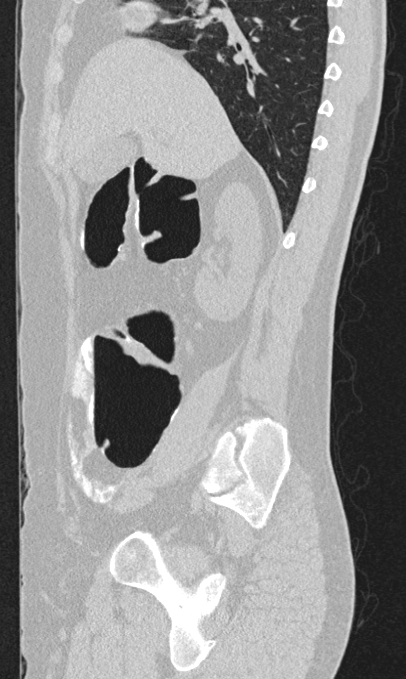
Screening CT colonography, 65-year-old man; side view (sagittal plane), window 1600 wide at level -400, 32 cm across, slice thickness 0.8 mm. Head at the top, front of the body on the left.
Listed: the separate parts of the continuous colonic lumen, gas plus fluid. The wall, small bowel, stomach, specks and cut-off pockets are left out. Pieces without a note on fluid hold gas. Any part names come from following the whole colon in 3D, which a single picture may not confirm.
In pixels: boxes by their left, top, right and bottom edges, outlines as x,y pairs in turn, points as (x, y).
Position: prone, as the fluid layers on the anterior side.
The plane lies 6 cm right of the midline. The open lumen of the colon shows in 4 places.
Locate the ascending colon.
Outline (153,311,167,315,172,326,173,352,169,362,164,361,143,342,129,333,127,324,130,319), 2.7 cm wide; hepatic flexure running into the ascending colon, (l=134, t=158, r=199, b=262), 3.3 cm wide, under 5% fluid, tagged bright, near 540 HU, up to 4 mm deep, fluid at (l=135, t=210, r=139, b=228).
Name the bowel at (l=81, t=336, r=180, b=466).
Cecum, 6.3 cm wide, 10% of it is fluid, tagged (400 HU), up to 12 mm deep, fluid at (l=81, t=337, r=95, b=431).
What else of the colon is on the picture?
Transverse colon running into the hepatic flexure, outline (126,168,128,201,121,226,123,241,117,246,116,254,108,264,96,266,81,246,81,232,86,229,86,219,94,197,108,180), 2.9 cm wide, a little fluid, tagged (430 HU), up to 4 mm deep, fluid at (l=81, t=231, r=85, b=248).